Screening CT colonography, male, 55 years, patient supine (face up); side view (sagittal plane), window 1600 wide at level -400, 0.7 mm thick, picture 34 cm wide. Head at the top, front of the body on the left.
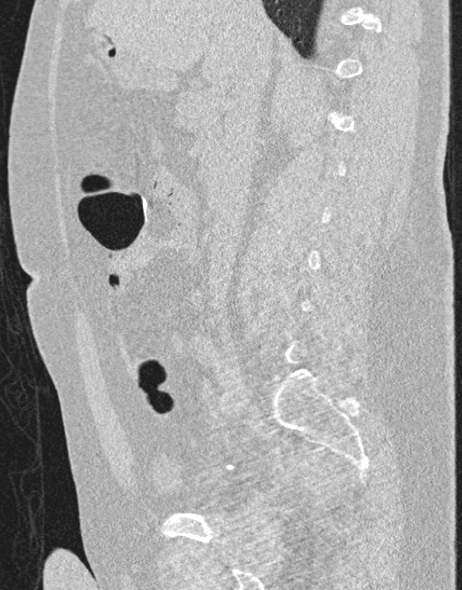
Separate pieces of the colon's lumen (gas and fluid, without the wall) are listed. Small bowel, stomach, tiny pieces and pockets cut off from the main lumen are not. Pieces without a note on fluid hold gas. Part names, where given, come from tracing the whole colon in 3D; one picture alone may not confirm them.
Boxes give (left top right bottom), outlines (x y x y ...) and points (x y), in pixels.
The plane lies 3 cm right of the midline. The open lumen of the colon shows in 3 places.
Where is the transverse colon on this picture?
(78 193 149 249), 3.9 cm wide, under 5% fluid, tagged (480 HU), up to 7 mm deep, fluid at (141 200 149 215); (82 175 108 191), 1.2 cm wide.
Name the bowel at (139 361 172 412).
Sigmoid colon, 1.7 cm wide.